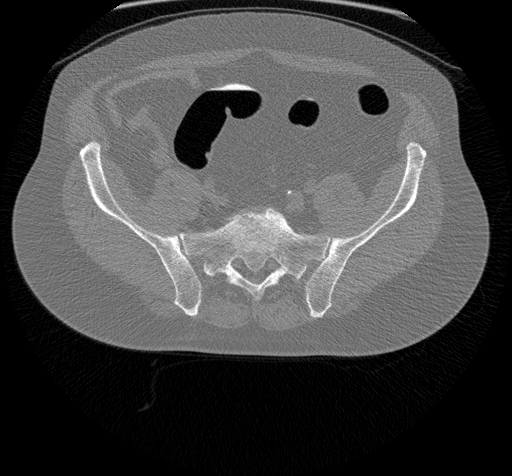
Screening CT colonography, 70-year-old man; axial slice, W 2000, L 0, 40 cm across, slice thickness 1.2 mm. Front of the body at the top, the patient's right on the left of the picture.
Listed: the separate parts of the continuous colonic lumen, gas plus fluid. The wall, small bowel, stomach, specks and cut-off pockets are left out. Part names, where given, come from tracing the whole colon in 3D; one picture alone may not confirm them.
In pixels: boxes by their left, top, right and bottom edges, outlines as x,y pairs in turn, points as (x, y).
Position: prone (face down), as the fluid layers on the front side.
Height: about 5 cm below the top of the iliac crests. The open lumen of the colon shows in 3 places.
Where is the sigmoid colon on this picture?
On the patient's right, outline (229,84,252,88,260,100,258,106,251,114,236,117,226,105,223,123,210,142,209,149,203,153,205,164,194,168,176,155,174,141,177,131,187,111,202,94), 2.9 cm wide, fluid fills about 5%, tagged (900 HU), up to 6 mm deep, fluid at (l=217, t=84, r=253, b=91); on the patient's left, (l=289, t=101, r=318, b=125), 1.8 cm wide, filled with gas; on the patient's left, (l=359, t=85, r=387, b=114), 1.9 cm wide, gas only.